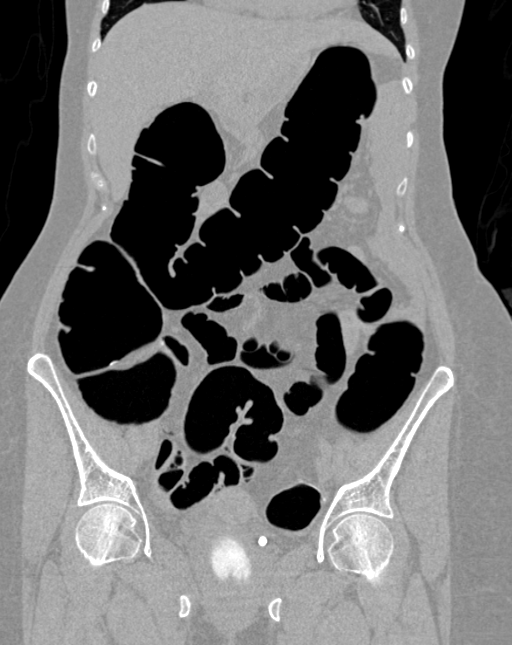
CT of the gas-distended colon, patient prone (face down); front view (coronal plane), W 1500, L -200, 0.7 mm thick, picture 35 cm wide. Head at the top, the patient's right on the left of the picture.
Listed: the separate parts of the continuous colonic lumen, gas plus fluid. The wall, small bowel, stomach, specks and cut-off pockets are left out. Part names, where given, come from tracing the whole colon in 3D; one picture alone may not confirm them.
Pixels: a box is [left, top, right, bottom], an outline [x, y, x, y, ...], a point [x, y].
Colon lumen: 7 pieces.
1. Upper cecum or lowest ascending colon, on the patient's right: [59, 241, 161, 372]; 5.7 cm wide; gas-filled, no fluid.
2. Cecum, on the patient's right: [78, 354, 174, 423]; 3.7 cm wide; filled with gas.
3. Transverse colon near the left colic (splenic) flexure and hepatic flexure, across the midline: outline [332, 47, 354, 48, 366, 57, 375, 99, 369, 114, 354, 121, 359, 137, 348, 151, 347, 171, 340, 179, 328, 178, 336, 185, 331, 204, 320, 210, 311, 230, 291, 226, 299, 237, 281, 257, 269, 261, 258, 253, 254, 272, 240, 268, 240, 282, 232, 289, 216, 292, 212, 286, 205, 301, 164, 306, 133, 256, 111, 237, 129, 199, 134, 156, 165, 165, 135, 150, 141, 132, 166, 109, 192, 103, 211, 119, 224, 152, 222, 171, 190, 194, 197, 198, 193, 226, 182, 244, 174, 243, 166, 266, 173, 279, 174, 262, 187, 263, 184, 253, 194, 243, 206, 246, 199, 233, 207, 219, 225, 208, 241, 217, 230, 203, 240, 178, 252, 170, 274, 178, 261, 165, 263, 152, 277, 137, 289, 141, 281, 132, 289, 120, 288, 103, 318, 56]; 4.6 cm wide; gas-filled, no fluid.
4. Sigmoid colon, near the midline: [185, 366, 282, 460]; 3.1 cm wide; no fluid.
5. Rectum: [211, 538, 250, 578]; 2.3 cm wide; filled with fluid, tagged (460 HU).
6. Sigmoid colon, near the midline: [267, 481, 319, 529]; 2.7 cm wide; a trace of fluid.
7. Sigmoid-descending junction, on the patient's left: outline [396, 322, 409, 323, 421, 334, 421, 361, 417, 371, 409, 373, 414, 378, 412, 388, 392, 415, 374, 429, 352, 429, 339, 420, 338, 402, 349, 388, 359, 359, 376, 353, 369, 349, 370, 338, 381, 325]; 3.9 cm wide; gas only.